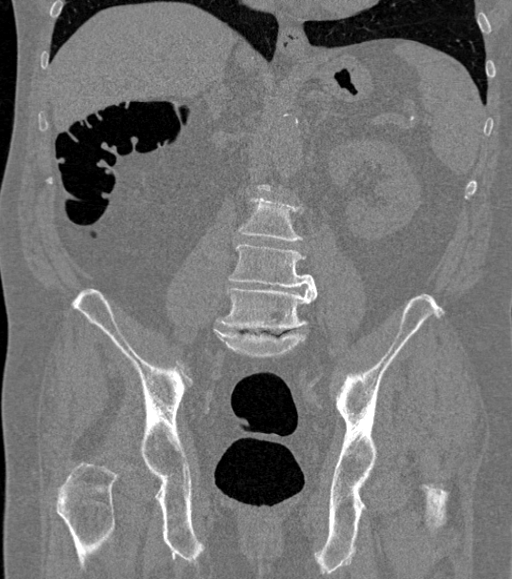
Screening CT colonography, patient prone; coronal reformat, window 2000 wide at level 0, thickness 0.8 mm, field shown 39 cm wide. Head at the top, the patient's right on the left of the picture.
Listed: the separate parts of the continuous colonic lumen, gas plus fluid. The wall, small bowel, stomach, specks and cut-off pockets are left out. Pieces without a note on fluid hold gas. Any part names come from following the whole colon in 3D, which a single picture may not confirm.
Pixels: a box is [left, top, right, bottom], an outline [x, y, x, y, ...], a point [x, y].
Colon lumen: 3 pieces.
| Part | Side | Place | Width |
| --- | --- | --- | --- |
| colon | on the patient's right | outline [130, 102, 170, 103, 179, 129, 171, 141, 157, 141, 147, 151, 136, 149, 139, 139, 133, 135, 126, 153, 102, 141, 99, 146, 115, 161, 110, 165, 101, 158, 95, 165, 114, 183, 109, 192, 100, 192, 107, 204, 99, 217, 76, 223, 66, 203, 82, 200, 64, 185, 59, 164, 66, 160, 57, 158, 56, 140, 65, 132, 78, 143, 72, 125, 92, 128, 89, 116, 102, 121, 100, 110, 122, 103, 127, 109] | 3.1 cm |
| colon | near the midline | [215, 438, 303, 505] | 4.8 cm |
| colon | near the midline | [231, 373, 297, 435] | 4.0 cm |